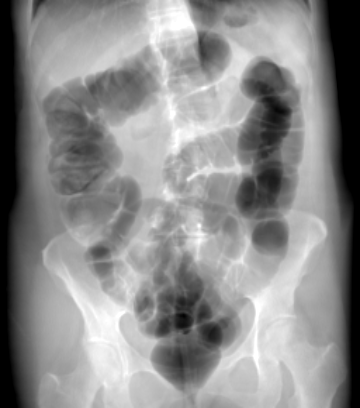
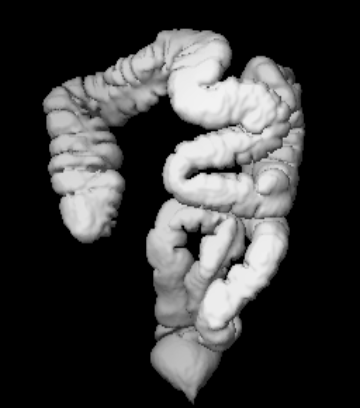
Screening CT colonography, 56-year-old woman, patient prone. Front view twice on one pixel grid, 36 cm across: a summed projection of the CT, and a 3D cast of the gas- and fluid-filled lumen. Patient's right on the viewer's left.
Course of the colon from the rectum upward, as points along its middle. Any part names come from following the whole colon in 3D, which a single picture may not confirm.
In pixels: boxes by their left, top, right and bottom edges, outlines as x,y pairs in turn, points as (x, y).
Rectum: (190, 396) -> (176, 366) -> (190, 359) -> (193, 340).
Rectosigmoid region: (193, 340) -> (182, 312) -> (180, 286).
Sigmoid colon: (180, 286) -> (161, 254) -> (170, 222) -> (205, 213) -> (233, 231) -> (211, 262) -> (203, 295) -> (216, 311) -> (220, 330) -> (212, 311) -> (238, 283) -> (268, 258).
Sigmoid-descending junction: (268, 258) -> (270, 238) -> (254, 218) -> (250, 203).
Descending colon: (250, 203) -> (262, 178) -> (251, 145) -> (272, 116) -> (277, 100).
Splenic flexure: (277, 100) -> (265, 78) -> (261, 74).
Transverse colon: (261, 74) -> (282, 97) -> (285, 129) -> (276, 164) -> (279, 193) -> (247, 198) -> (210, 191) -> (176, 180) -> (200, 152) -> (238, 143) -> (270, 124) -> (244, 103) -> (205, 106) -> (192, 79) -> (203, 58) -> (174, 61) -> (143, 83) -> (123, 92).
Hepatic flexure: (123, 92) -> (91, 98) -> (70, 114).
Ascending colon: (70, 114) -> (82, 146) -> (83, 154).
Cecum-ascending junction: (83, 154) -> (85, 185).
Cecum: (85, 185) -> (85, 217).
The colon measures 182 cm along its middle. Lumen volume: 2,130 mL gas, 180 mL fluid. Most fluid lies in the transverse colon (70 mL). The lumen is widest in the ascending colon (4.0 cm). The splenic flexure is 13 cm and the hepatic flexure 11 cm above the top of the iliac crests.